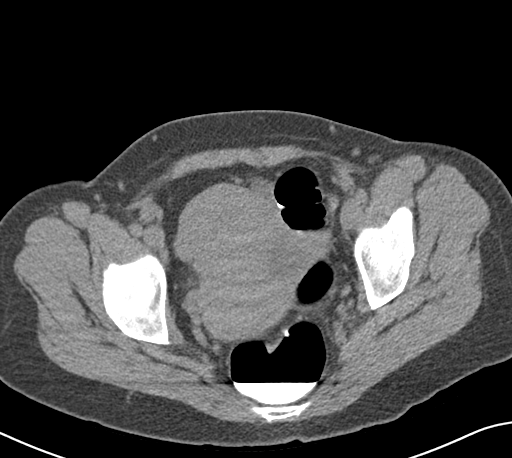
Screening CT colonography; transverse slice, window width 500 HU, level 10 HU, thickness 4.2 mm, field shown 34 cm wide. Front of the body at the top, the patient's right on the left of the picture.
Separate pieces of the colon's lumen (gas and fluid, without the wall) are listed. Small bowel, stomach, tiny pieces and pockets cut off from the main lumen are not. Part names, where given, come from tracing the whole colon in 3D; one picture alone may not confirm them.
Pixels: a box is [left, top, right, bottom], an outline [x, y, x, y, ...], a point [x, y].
Patient supine (lying on the back): fluid settles along the back wall.
The slice lies about 12 cm below the iliac crests. The open lumen of the colon shows in 3 places.
| Part | Side | Place | Width | Content |
| --- | --- | --- | --- | --- |
| rectum near the sigmoid colon | near the midline | [232, 325, 323, 406] | 3.4 cm | 30% of it is fluid, tagged (880 HU), up to 18 mm deep, fluid at [234, 380, 315, 406] |
| sigmoid colon | on the patient's left | [276, 170, 324, 227] | 2.4 cm | filled with gas |
| sigmoid colon | on the patient's left | [302, 266, 329, 297] | 1.5 cm | no fluid |
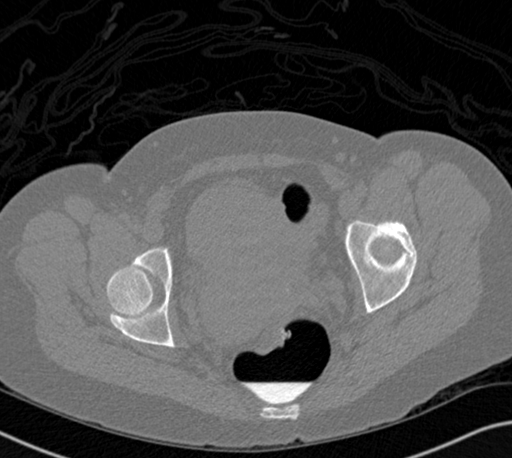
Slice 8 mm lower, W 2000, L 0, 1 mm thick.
2 separate pieces of colon lumen.
| Part | Side | Place | Width | Content |
| --- | --- | --- | --- | --- |
| rectum near the sigmoid colon | near the midline | outline [300, 321, 323, 328, 329, 345, 327, 361, 311, 384, 294, 399, 268, 404, 241, 383, 234, 371, 235, 360, 246, 352, 265, 356, 283, 348, 292, 336, 291, 330, 286, 328] | 3.5 cm | fluid fills about 25%, contrast-tagged, about 890 HU, up to 17 mm deep, fluid at [241, 380, 311, 404] |
| sigmoid colon | on the patient's left | [283, 185, 308, 220] | 1.6 cm | filled with gas |
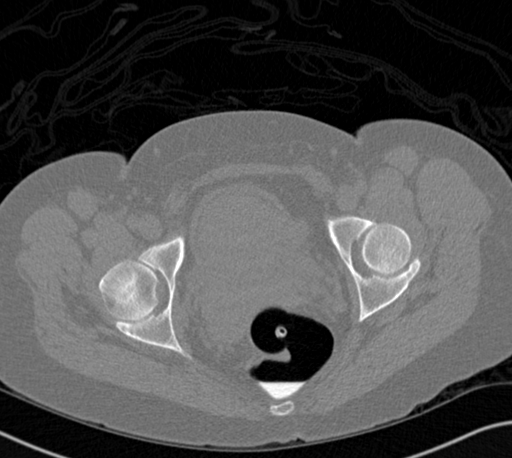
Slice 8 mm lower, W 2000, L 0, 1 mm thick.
Colon lumen: one piece.
| Part | Side | Place | Width | Content |
| --- | --- | --- | --- | --- |
| rectum | near the midline | outline [274, 309, 312, 320, 324, 326, 332, 337, 330, 354, 325, 361, 298, 389, 280, 399, 265, 390, 252, 374, 264, 361, 288, 363, 291, 360, 286, 344, 270, 352, 260, 348, 252, 337, 252, 324, 257, 316] | 2.9 cm | 15% of it is fluid, tagged (900 HU), up to 13 mm deep, fluid at [258, 380, 304, 399] |